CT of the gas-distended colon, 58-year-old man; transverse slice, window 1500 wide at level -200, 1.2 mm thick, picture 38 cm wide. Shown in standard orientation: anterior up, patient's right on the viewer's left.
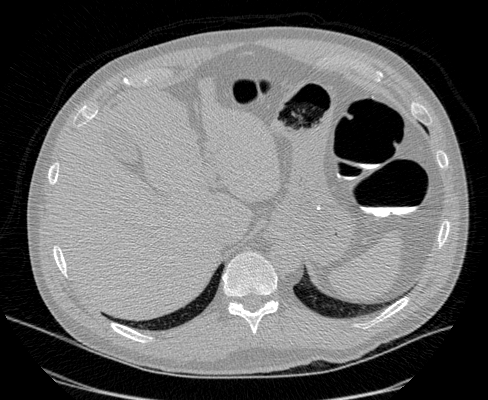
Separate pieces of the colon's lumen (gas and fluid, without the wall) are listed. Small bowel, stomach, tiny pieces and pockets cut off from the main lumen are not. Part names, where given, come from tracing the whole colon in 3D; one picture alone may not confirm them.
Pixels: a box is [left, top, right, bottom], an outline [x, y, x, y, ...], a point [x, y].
Patient supine (lying on the back): fluid settles along the posterior wall.
The slice lies about 19 cm above the top of the iliac crests. Colon lumen: 4 pieces.
1. Transverse colon, near the midline: [233, 80, 256, 102]; 1.6 cm wide; gas only.
2. Transverse colon near the left colic (splenic) flexure, on the patient's left: [334, 99, 403, 163]; 3.8 cm wide; gas, with bright residue at its wall.
3. Left colic (splenic) flexure, on the patient's left: [339, 163, 360, 175]; 0.8 cm wide; gas, with bright residue at its wall.
4. Left colic (splenic) flexure, on the patient's left: [355, 160, 427, 216]; 4.0 cm wide; fluid fills about 15%, tagged bright, near 980 HU, up to 10 mm deep, fluid at [361, 204, 416, 216].